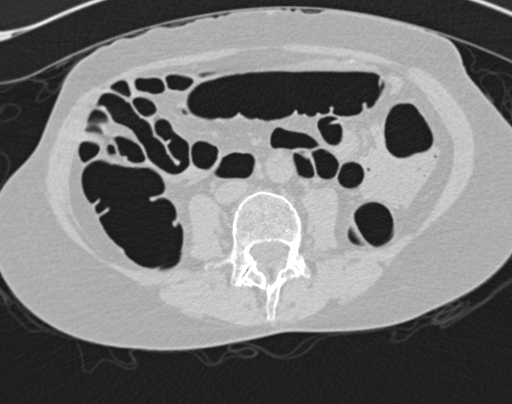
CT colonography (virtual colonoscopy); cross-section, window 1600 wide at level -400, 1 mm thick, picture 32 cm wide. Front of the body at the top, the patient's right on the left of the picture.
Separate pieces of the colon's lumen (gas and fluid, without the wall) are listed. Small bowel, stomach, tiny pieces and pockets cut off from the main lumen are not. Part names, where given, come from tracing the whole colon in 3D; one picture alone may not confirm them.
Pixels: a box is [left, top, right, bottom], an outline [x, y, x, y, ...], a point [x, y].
Position: prone (face down), as the fluid layers on the anterior side.
Level: about 2 cm above the iliac crests. 4 separate pieces of colon lumen.
1. Ascending colon, on the patient's right: outline [97, 161, 124, 168, 146, 168, 159, 176, 163, 189, 148, 200, 165, 199, 174, 208, 171, 225, 181, 228, 175, 264, 141, 265, 108, 234, 100, 217, 110, 208, 106, 206, 98, 212, 96, 206, 101, 199, 91, 202, 82, 181, 84, 170]; 3.5 cm wide; gas only.
2. Transverse colon, across the midline: [188, 63, 382, 119]; 2.9 cm wide; about 5% fluid, untagged (0 HU), up to 8 mm deep, fluid at [309, 63, 380, 75].
3. Descending colon, on the patient's left: [355, 203, 392, 245]; 2.1 cm wide; no fluid.
4. Transverse colon, on the patient's left: [385, 104, 431, 156]; 2.6 cm wide; filled with gas.